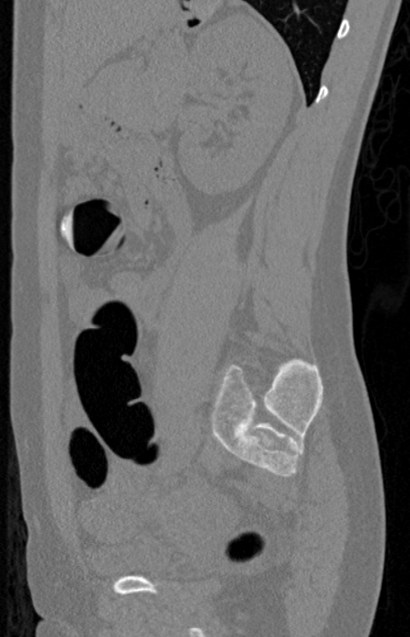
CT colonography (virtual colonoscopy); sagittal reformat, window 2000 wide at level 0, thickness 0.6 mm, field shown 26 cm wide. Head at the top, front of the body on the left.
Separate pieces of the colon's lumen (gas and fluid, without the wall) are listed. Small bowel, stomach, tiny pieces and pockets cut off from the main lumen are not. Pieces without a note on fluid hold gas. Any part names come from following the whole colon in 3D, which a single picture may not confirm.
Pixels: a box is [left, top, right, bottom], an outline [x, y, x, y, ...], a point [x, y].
Patient prone (face down): fluid settles along the front wall.
The plane lies 5 cm left of the midline. 4 separate pieces of colon lumen.
1. Transverse colon: [61, 200, 118, 255]; 2.9 cm wide; 20% of it is fluid, tagged (510 HU), up to 9 mm deep, fluid at [61, 209, 74, 247].
2. Sigmoid colon: [70, 428, 106, 487]; 2.0 cm wide.
3. Sigmoid colon: outline [109, 303, 124, 305, 135, 324, 133, 350, 131, 354, 123, 352, 119, 358, 130, 365, 140, 389, 138, 396, 126, 405, 143, 403, 152, 420, 153, 430, 146, 447, 154, 445, 156, 452, 152, 461, 146, 463, 114, 452, 90, 420, 78, 391, 77, 339, 87, 329, 101, 327, 93, 319]; 3.5 cm wide.
4. Rectum: [229, 534, 260, 558]; 1.3 cm wide.